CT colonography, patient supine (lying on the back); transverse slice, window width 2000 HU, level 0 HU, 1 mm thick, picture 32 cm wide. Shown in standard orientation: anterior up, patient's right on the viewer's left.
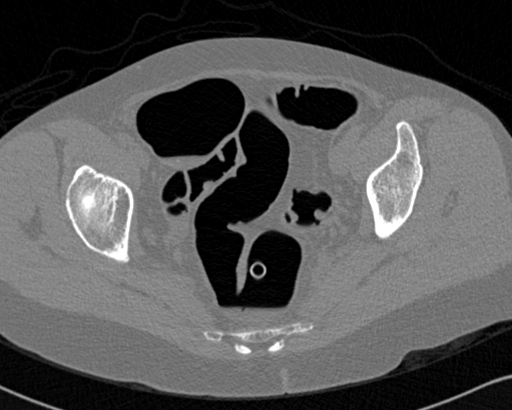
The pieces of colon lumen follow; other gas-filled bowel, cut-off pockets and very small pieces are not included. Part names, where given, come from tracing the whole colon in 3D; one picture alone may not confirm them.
Pixels: a box is [left, top, right, bottom], an outline [x, y, x, y, ...], a point [x, y].
Height: about 12 cm below the top of the iliac crests. 4 separate pieces of colon lumen.
1. Cecum, on the patient's right: [137, 79, 243, 156]; 4.2 cm wide; no fluid.
2. Stretch from the rectum to the sigmoid colon, near the midline: outline [252, 112, 262, 115, 284, 135, 288, 146, 287, 169, 277, 194, 265, 210, 247, 221, 239, 219, 225, 226, 243, 239, 234, 268, 237, 296, 245, 286, 252, 246, 261, 235, 277, 232, 298, 244, 300, 259, 292, 292, 280, 306, 219, 304, 196, 242, 195, 219, 201, 203, 226, 180, 236, 177, 239, 167, 247, 162, 239, 134]; 3.1 cm wide; gas-filled, no fluid.
3. Sigmoid colon, on the patient's left: [277, 85, 356, 129]; 2.5 cm wide; no fluid.
4. Sigmoid colon, on the patient's left: outline [294, 190, 297, 193, 303, 191, 314, 196, 324, 193, 329, 197, 330, 203, 325, 210, 319, 207, 313, 210, 312, 214, 314, 219, 318, 221, 317, 223, 315, 221, 310, 223, 297, 222, 299, 215, 292, 208, 294, 204]; 1.4 cm wide; gas-filled, no fluid.